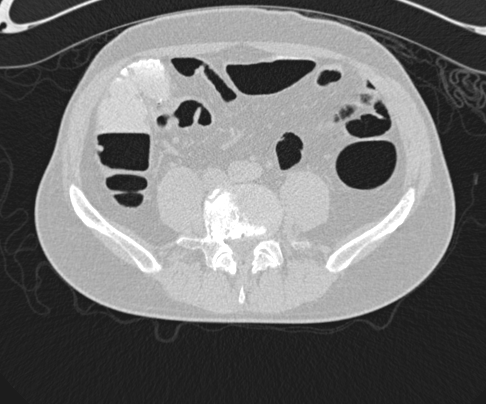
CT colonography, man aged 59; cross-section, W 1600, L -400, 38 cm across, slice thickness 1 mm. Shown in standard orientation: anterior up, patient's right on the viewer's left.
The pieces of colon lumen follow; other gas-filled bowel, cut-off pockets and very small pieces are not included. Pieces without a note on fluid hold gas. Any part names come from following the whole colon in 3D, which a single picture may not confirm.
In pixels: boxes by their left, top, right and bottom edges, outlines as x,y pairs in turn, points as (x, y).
Position: prone (face down), as the fluid layers on the front side.
Height: about 1 cm below the top of the iliac crests. Colon lumen: 4 pieces.
Loop of colon, on the patient's right, at (l=98, t=118, r=149, b=169): 3.5 cm wide, 30% of it is fluid, near 130 HU, up to 13 mm deep, fluid at (l=98, t=118, r=149, b=134). Loop of colon, on the patient's right, at (l=107, t=175, r=146, b=205): 1.2 cm wide. Loop of colon, near the midline, at (l=227, t=60, r=314, b=94): 2.4 cm wide, gas-filled; some tagged residue lies along the wall. Loop of colon, on the patient's left, at (l=336, t=141, r=395, b=188): 3.7 cm wide.